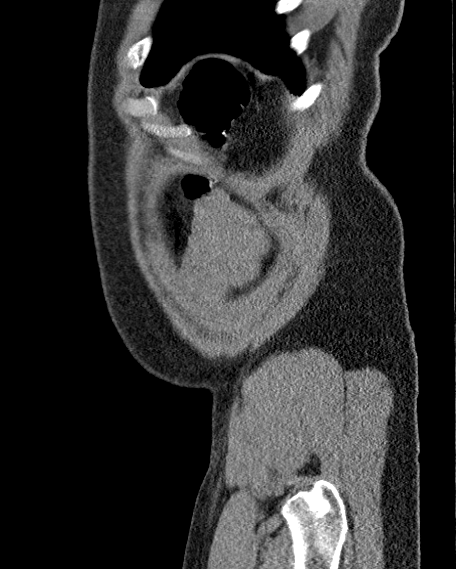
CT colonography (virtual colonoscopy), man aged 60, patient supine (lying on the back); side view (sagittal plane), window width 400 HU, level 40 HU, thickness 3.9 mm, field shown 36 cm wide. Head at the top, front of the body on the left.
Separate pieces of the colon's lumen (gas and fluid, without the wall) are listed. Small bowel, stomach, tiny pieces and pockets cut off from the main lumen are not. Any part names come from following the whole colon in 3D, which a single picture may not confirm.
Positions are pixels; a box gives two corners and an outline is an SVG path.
The plane lies 14 cm left of the midline. Colon lumen: 2 pieces.
1. Colon: x1=179 y1=61 x2=246 y2=135; 4.3 cm wide; no fluid.
2. Colon: x1=185 y1=179 x2=203 y2=193; 1.0 cm wide; gas-filled, no fluid.